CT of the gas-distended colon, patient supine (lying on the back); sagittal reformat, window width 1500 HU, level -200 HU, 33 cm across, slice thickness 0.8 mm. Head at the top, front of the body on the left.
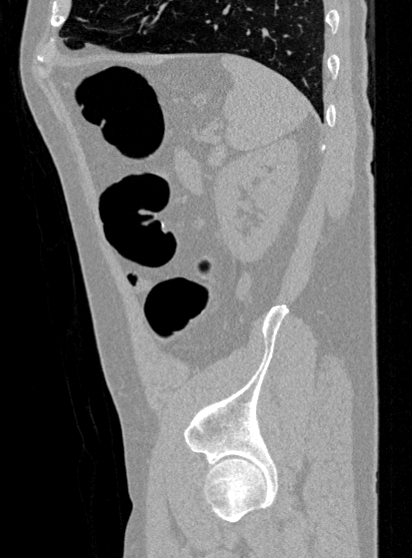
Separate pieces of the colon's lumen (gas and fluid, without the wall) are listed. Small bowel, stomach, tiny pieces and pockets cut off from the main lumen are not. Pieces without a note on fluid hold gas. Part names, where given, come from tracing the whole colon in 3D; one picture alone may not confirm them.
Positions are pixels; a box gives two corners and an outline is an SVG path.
The plane lies 9 cm left of the midline. 3 separate pieces of colon lumen.
1. Colonic loop: x1=76 y1=67 x2=163 y2=157; 4.5 cm wide.
2. Colonic loop: x1=99 y1=174 x2=175 y2=267; 3.2 cm wide.
3. Colonic loop: x1=144 y1=278 x2=207 y2=335; 3.8 cm wide.